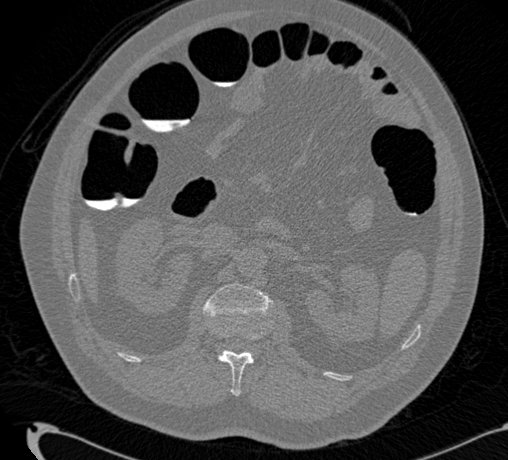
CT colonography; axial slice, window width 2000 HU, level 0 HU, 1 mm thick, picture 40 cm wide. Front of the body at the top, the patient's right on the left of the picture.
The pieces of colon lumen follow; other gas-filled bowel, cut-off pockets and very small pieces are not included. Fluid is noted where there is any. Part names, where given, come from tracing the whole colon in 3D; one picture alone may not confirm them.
In pixels: boxes by their left, top, right and bottom edges, outlines as x,y pairs in turn, points as (x, y).
Position: supine (face up), as the fluid layers on the back side.
Height: about 10 cm above the top of the iliac crests. Colon lumen: 5 pieces.
| Part | Side | Place | Width | Content |
| --- | --- | --- | --- | --- |
| ascending colon | on the patient's right | (l=82, t=131, r=157, b=209) | 3.9 cm | fluid fills about 10%, tagged bright, near 1080 HU, fluid at (l=85, t=192, r=140, b=209) |
| ascending colon | on the patient's right | (l=100, t=113, r=129, b=129) | 1.1 cm | gas |
| transverse colon | on the patient's right | (l=129, t=62, r=198, b=130) | 4.9 cm | about 10% fluid, tagged (990 HU), up to 10 mm deep, fluid at (l=143, t=118, r=190, b=130) |
| transverse colon | near the midline | (l=189, t=28, r=248, b=80) | 4.0 cm | gas, with bright residue at its wall |
| descending colon | on the patient's left | (l=372, t=126, r=435, b=213) | 4.0 cm | gas, with bright residue at its wall |